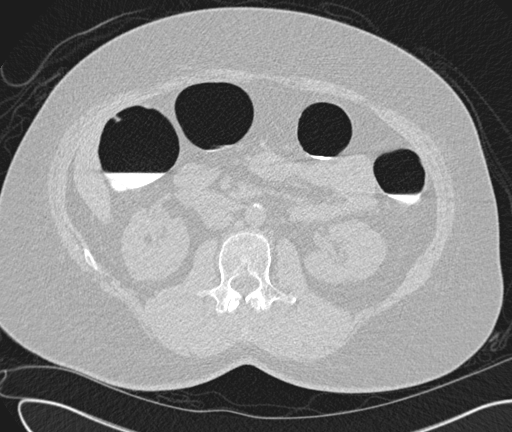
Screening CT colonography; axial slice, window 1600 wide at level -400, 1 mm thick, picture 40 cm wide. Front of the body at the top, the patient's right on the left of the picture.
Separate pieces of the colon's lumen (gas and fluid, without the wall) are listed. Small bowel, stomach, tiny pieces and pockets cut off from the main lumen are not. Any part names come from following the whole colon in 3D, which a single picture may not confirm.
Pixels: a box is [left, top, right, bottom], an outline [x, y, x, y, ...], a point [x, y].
Patient supine (lying on the back): fluid settles along the posterior wall.
Height: about 9 cm above the iliac crests. The open lumen of the colon shows in 4 places.
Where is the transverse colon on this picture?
On the patient's right, [175, 83, 252, 148], 4.9 cm wide, no fluid; on the patient's left, [298, 103, 351, 159], 4.0 cm wide, under 5% fluid, contrast-tagged, about 990 HU, up to 4 mm deep, fluid at [313, 155, 327, 159].
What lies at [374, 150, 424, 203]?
Descending colon, 3.5 cm wide, 10% of it is fluid, tagged (680 HU), up to 9 mm deep, fluid at [388, 192, 419, 203].
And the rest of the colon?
Ascending colon, on the patient's right, [99, 106, 178, 190], 5.3 cm wide, fluid fills about 15%, tagged (970 HU), up to 16 mm deep, fluid at [105, 170, 162, 190].